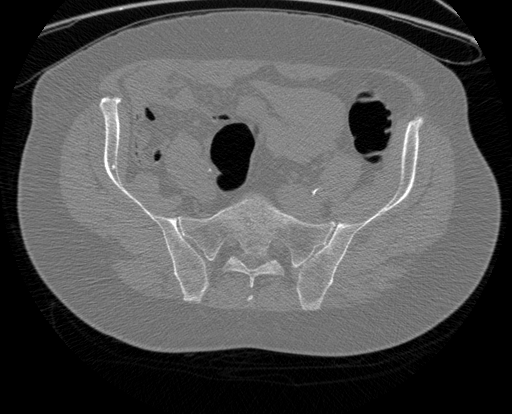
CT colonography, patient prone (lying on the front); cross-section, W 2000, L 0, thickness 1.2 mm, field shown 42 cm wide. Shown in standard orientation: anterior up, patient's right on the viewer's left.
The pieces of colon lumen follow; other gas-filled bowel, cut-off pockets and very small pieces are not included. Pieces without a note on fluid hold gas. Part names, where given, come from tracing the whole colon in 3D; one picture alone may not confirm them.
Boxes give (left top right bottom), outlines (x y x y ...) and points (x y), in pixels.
The slice lies about 7 cm below the iliac crests. The open lumen of the colon shows in 2 places.
| Part | Side | Place | Width |
| --- | --- | --- | --- |
| sigmoid colon | near the midline | (211 124 254 189) | 3.2 cm |
| sigmoid colon near the descending colon | on the patient's left | (349 101 390 153) | 2.9 cm |